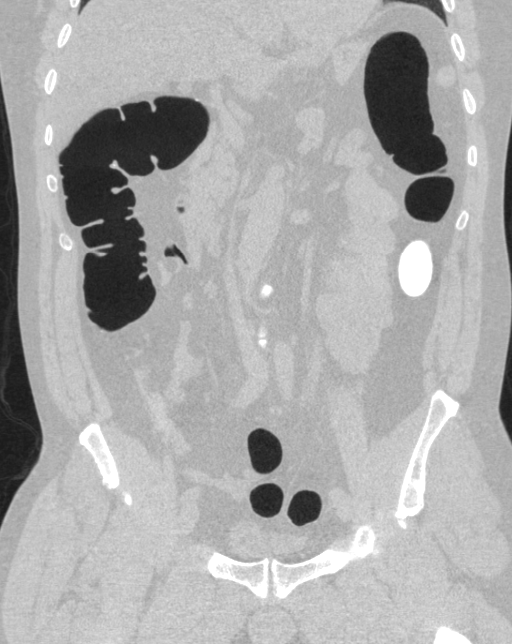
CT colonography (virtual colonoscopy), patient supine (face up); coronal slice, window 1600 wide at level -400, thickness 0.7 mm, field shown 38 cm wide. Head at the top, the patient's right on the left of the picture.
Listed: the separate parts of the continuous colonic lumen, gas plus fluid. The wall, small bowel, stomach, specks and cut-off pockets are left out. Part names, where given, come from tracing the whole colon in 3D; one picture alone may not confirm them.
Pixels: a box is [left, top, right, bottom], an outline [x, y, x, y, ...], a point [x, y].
Colon lumen: 7 pieces.
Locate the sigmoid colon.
Near the midline, [249, 429, 280, 472], 2.2 cm wide, filled with gas; near the midline, [251, 484, 282, 515], 2.2 cm wide, filled with gas; on the patient's left, [289, 491, 320, 524], 2.1 cm wide, gas only.
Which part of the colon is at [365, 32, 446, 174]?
Descending colon running into the left colic (splenic) flexure, 4.6 cm wide, no fluid.
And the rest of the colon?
Right colic (hepatic) flexure running into the ascending colon, on the patient's right, outline [159, 98, 198, 103, 206, 130, 171, 167, 161, 168, 153, 153, 148, 155, 153, 168, 144, 175, 130, 174, 116, 159, 108, 164, 126, 179, 109, 191, 128, 189, 133, 195, 123, 219, 134, 219, 142, 230, 137, 239, 144, 249, 137, 254, 145, 258, 140, 264, 145, 269, 137, 279, 147, 275, 154, 295, 139, 316, 107, 329, 89, 315, 84, 263, 87, 254, 103, 257, 108, 253, 102, 250, 115, 244, 85, 242, 83, 230, 101, 225, 102, 218, 80, 225, 71, 220, 60, 156, 102, 111, 116, 109, 124, 121, 123, 106, 145, 102, 155, 113], 4.2 cm wide, gas-filled, no fluid.
Descending colon, on the patient's left, [399, 240, 431, 296], 2.5 cm wide, fluid-filled, almost no gas, tagged (770 HU).
Descending colon, on the patient's left, [406, 177, 452, 221], 3.1 cm wide, gas only.